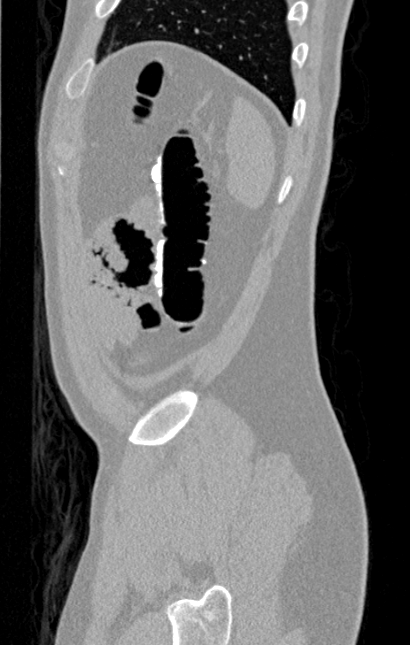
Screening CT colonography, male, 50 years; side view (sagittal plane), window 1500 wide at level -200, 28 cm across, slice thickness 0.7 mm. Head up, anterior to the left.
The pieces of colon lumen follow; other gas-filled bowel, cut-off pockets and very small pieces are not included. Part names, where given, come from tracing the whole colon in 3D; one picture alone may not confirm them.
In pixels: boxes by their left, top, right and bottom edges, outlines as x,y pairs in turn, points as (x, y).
Patient prone: fluid settles along the front wall.
The plane lies 12 cm left of the midline. 3 separate pieces of colon lumen.
| Part | Place | Width | Content |
| --- | --- | --- | --- |
| left colic (splenic) flexure running into the transverse colon | (l=134, t=106, r=148, b=116) | 0.7 cm | gas only |
| left colic (splenic) flexure | (l=137, t=62, r=162, b=96) | 1.5 cm | filled with gas |
| descending colon | (l=151, t=137, r=209, b=321) | 3.1 cm | fluid fills about 10%, tagged bright, near 800 HU, fluid at (l=151, t=156, r=166, b=223) and (l=155, t=239, r=166, b=294) |